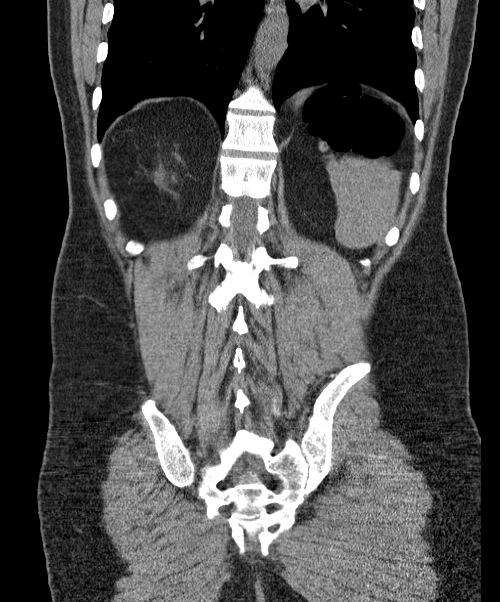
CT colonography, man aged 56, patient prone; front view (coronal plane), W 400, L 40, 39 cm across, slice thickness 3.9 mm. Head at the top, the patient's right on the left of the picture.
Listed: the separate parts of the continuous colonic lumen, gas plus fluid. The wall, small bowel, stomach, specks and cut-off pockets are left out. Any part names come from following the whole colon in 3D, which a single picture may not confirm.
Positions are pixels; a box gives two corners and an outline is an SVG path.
The open lumen of the colon shows in one place.
Descending colon near the splenic flexure, on the patient's left, at outline M341 81L351 82L358 88L357 94L344 93L341 99L358 98L353 103L356 105L363 97L371 98L380 108L385 106L400 122L401 132L387 151L372 155L356 151L353 144L339 148L311 130V121L306 119L307 104L333 83Z: 3.7 cm wide, gas-filled, no fluid.